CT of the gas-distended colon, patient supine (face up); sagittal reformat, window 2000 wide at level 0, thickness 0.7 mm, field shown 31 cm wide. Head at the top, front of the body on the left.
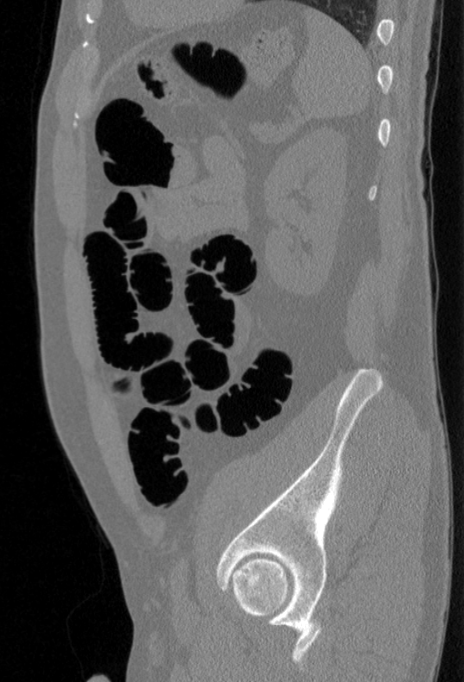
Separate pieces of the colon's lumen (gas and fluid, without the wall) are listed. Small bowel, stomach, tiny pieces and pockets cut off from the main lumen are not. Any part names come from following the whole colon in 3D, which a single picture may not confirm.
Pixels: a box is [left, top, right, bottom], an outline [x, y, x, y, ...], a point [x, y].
The plane lies 8 cm left of the midline. Colon lumen: 5 pieces.
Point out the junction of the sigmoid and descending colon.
[196, 406, 216, 431], 1.2 cm wide, gas only; outline [265, 351, 280, 352, 289, 361, 290, 373, 283, 374, 290, 380, 286, 397, 283, 400, 273, 399, 279, 406, 277, 413, 266, 419, 255, 414, 257, 426, 250, 427, 243, 420, 245, 431, 241, 435, 229, 435, 222, 429, 217, 408, 219, 400, 224, 394, 231, 397, 230, 388, 234, 384, 240, 392, 244, 389, 242, 386, 247, 389, 251, 387, 243, 376, 248, 369, 259, 368, 255, 362], 2.3 cm wide, gas-filled, no fluid.
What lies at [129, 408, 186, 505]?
Sigmoid colon, 2.3 cm wide, gas only.
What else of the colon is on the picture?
Transverse colon, [96, 99, 173, 186], 3.5 cm wide, no fluid.
Descending colon running into the left colic (splenic) flexure, outline [203, 43, 210, 46, 212, 58, 218, 50, 223, 50, 234, 56, 241, 65, 243, 78, 240, 86, 231, 95, 222, 93, 220, 89, 217, 91, 212, 86, 199, 81, 177, 59, 174, 51, 181, 45, 188, 46, 188, 55, 191, 56, 193, 49], 2.4 cm wide, gas-filled, no fluid.